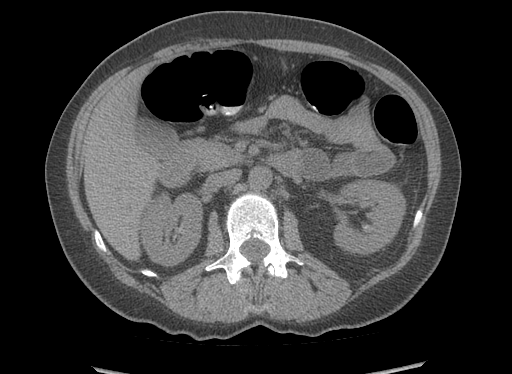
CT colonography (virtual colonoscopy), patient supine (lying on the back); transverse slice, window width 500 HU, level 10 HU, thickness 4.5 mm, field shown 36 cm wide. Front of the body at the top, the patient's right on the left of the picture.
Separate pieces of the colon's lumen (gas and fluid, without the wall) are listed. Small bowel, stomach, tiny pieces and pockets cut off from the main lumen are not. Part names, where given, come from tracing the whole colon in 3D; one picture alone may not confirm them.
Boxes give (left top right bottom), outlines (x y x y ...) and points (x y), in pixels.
Height: about 8 cm above the top of the iliac crests. The open lumen of the colon shows in 3 places.
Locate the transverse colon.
On the patient's left, (303 62 351 113), 3.2 cm wide, filled with gas.
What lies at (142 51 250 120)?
Right colic (hepatic) flexure, 3.6 cm wide, a little fluid, up to 7 mm deep, fluid at (224 104 240 113).
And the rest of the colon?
Descending colon, on the patient's left, (375 96 415 142), 2.5 cm wide, gas only.